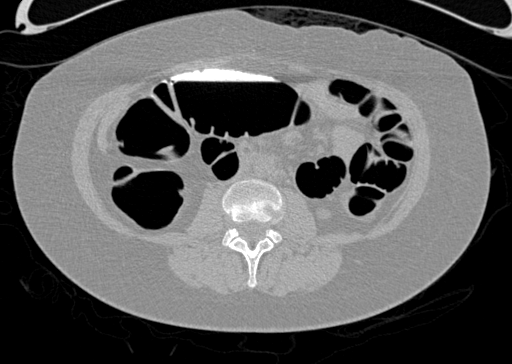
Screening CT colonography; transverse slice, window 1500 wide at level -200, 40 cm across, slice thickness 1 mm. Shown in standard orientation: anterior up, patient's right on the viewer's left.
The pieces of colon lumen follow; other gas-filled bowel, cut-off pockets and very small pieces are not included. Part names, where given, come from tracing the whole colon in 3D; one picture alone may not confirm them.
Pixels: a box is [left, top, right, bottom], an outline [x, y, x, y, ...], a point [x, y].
Position: prone (lying on the front), as the fluid layers on the anterior side.
Height: about 4 cm above the iliac crests. Colon lumen: 6 pieces.
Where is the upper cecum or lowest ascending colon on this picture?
On the patient's right, [114, 167, 131, 179], 0.7 cm wide, filled with gas.
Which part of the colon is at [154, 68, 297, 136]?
Transverse colon, 4.7 cm wide, 15% of it is fluid, tagged (700 HU), up to 13 mm deep, fluid at [163, 68, 275, 84].
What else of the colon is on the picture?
Ascending colon, on the patient's right, [112, 171, 182, 228], 4.2 cm wide, no fluid.
Transverse colon, on the patient's right, [116, 99, 188, 158], 3.8 cm wide, gas only.
Transverse colon, on the patient's left, [295, 102, 309, 124], 0.9 cm wide, filled with gas.
Descending colon, on the patient's left, outline [359, 187, 373, 188, 383, 194, 379, 198, 369, 197, 368, 198, 372, 201, 374, 206, 372, 209, 363, 214, 355, 214, 350, 210, 349, 207, 351, 199, 358, 194, 357, 188], 1.6 cm wide, gas only.